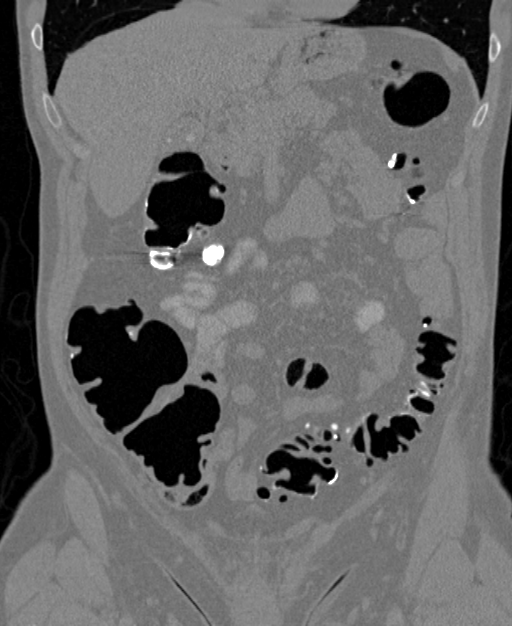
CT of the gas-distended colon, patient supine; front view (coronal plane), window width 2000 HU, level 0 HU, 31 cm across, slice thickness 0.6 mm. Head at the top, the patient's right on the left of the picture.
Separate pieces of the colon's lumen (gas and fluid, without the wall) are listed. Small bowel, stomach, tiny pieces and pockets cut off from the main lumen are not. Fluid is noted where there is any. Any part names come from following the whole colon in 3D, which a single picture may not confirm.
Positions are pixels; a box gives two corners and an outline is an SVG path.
10 separate pieces of colon lumen.
| Part | Side | Place | Width | Content |
| --- | --- | --- | --- | --- |
| cecum near the ascending colon | on the patient's right | outline M131 301L141 312V318L136 324L124 325L128 338L136 342L142 327L157 320L177 335L186 355V367L177 381L156 388L136 419L111 432L105 418L97 412L98 405L89 402L85 395L98 387L102 378L79 382L74 376L72 360L82 347L68 343L69 327L79 309L92 307L96 314H103L109 309L117 311L132 306Z | 3.6 cm | gas |
| cecum | on the patient's right | outline M187 385L215 396L218 419L211 432L200 433L196 438L197 443L210 441L198 449L199 480L186 485L182 471L176 483L166 485L157 478L154 467L146 465L142 453L126 447L124 438L143 421L181 398Z | 3.4 cm | gas |
| transverse colon running into the hepatic flexure | on the patient's right | outline M185 152L198 155L202 171L216 182L208 187V196L221 200L222 215L215 224L197 220L189 225L187 237L176 247L148 245L146 231L159 229L147 212L152 188L193 172L161 171L160 164L167 157Z | 2.9 cm | gas-filled; some tagged residue lies along the wall |
| sigmoid colon | near the midline | outline M275 451H284L296 459H310L326 469L332 467L334 471L333 476L330 480H326L322 478L320 473H313L306 484L310 487L313 486L312 493L310 491L304 493L303 491L276 485L277 481H289L291 472L286 466H282L279 470L268 473L267 459Z | 1.4 cm | gas-filled; some tagged residue lies along the wall |
| sigmoid colon | on the patient's left | x1=354 y1=428 x2=363 y2=452 | 0.6 cm | gas |
| sigmoid colon | on the patient's left | outline M371 415L376 416L373 428L377 433L383 428H389L394 416H409L413 418L419 430L414 428V435L411 438L397 433L396 438L400 443L396 444L397 448L395 452L387 450L386 458L376 457L371 452V434L367 423Z | 1.3 cm | gas |
| splenic flexure | on the patient's left | x1=384 y1=73 x2=449 y2=125 | 2.7 cm | gas |
| descending colon | on the patient's left | x1=408 y1=187 x2=423 y2=199 | 0.6 cm | gas, with bright residue at its wall |
| sigmoid colon | on the patient's left | x1=411 y1=396 x2=433 y2=412 | 0.7 cm | gas, with bright residue at its wall |
| sigmoid colon | on the patient's left | outline M424 332H435L436 334L443 335L447 339L454 340L455 342L453 344L448 343L447 341L444 345L447 351L453 356L440 363V371L443 373L442 377L427 376L417 369L418 365L423 363L426 359L423 353L419 352L417 349H423L426 344L425 341H420L419 339L420 335Z | 1.4 cm | gas |